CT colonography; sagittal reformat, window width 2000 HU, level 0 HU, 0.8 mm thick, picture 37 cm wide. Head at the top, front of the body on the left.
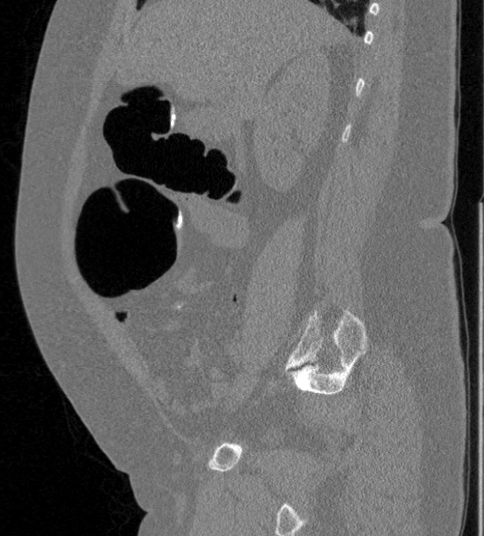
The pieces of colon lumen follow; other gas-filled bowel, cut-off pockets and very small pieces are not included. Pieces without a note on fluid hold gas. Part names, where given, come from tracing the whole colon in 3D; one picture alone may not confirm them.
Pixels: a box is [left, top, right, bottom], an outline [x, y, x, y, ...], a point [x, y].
Patient supine (face up): fluid settles along the back wall.
The plane lies 6 cm right of the midline. 2 separate pieces of colon lumen.
| Part | Place | Width | Content |
| --- | --- | --- | --- |
| colonic loop | [76, 179, 183, 297] | 6.0 cm | a little fluid, tagged (400 HU), up to 9 mm deep, fluid at [172, 211, 183, 234] |
| colonic loop | outline [144, 87, 158, 90, 156, 99, 170, 102, 174, 109, 173, 127, 164, 133, 152, 131, 149, 134, 153, 141, 182, 134, 201, 142, 204, 158, 213, 149, 222, 154, 233, 183, 221, 196, 210, 197, 207, 189, 202, 193, 174, 190, 117, 166, 113, 149, 104, 136, 104, 123, 112, 110, 129, 105, 123, 95] | 3.9 cm | under 5% fluid, tagged bright, near 520 HU, up to 5 mm deep, fluid at [169, 103, 175, 127] |